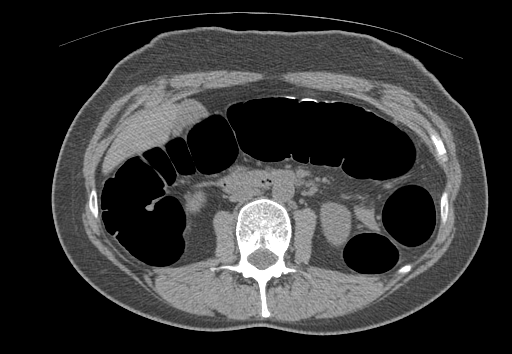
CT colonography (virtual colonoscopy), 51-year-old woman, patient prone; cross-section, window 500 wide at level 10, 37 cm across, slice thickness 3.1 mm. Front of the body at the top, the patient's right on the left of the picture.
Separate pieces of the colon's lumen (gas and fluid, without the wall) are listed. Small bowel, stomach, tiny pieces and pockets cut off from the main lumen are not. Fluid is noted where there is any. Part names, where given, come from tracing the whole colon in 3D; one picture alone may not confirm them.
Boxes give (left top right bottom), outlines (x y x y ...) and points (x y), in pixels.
Height: about 9 cm above the top of the iliac crests. Colon lumen: 7 pieces.
1. Right colic (hepatic) flexure running into the ascending colon, on the patient's right: (102 158 184 265); 3.7 cm wide.
2. Transverse colon running into the right colic (hepatic) flexure, on the patient's right: outline (156 149 159 149 164 153 174 171 174 178 170 183 168 183 162 173 145 155 148 152); 1.1 cm wide.
3. Transverse colon near the right colic (hepatic) flexure, on the patient's right: outline (176 140 181 140 186 147 186 150 193 165 193 170 191 172 179 171 168 152 167 147); 1.3 cm wide.
4. Transverse colon, on the patient's right: (188 117 236 172); 3.2 cm wide.
5. Transverse colon, on the patient's left: (228 99 413 178); 4.5 cm wide; gas-filled; some tagged residue lies along the wall.
6. Descending colon, on the patient's left: (344 234 396 272); 2.8 cm wide.
7. Transverse colon, on the patient's left: (383 187 434 244); 3.6 cm wide.